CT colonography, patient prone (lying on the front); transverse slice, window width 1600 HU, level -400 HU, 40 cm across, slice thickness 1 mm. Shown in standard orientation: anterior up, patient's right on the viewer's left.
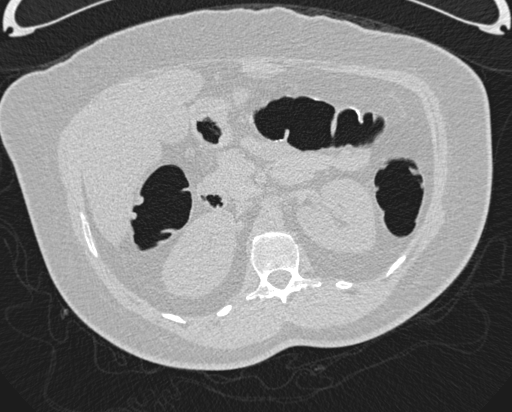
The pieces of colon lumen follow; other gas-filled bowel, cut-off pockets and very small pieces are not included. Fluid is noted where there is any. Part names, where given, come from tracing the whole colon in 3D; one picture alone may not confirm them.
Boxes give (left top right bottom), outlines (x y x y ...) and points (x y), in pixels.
Level: about 11 cm above the top of the iliac crests. The open lumen of the colon shows in 3 places.
1. Right colic (hepatic) flexure, on the patient's right: (132 165 190 249); 3.4 cm wide.
2. Transverse colon, on the patient's left: outline (284 97 305 97 330 105 334 112 329 124 332 138 339 114 345 110 353 110 360 125 368 113 374 124 379 119 382 126 370 141 363 143 347 142 337 146 330 143 316 149 300 149 288 141 288 128 284 129 282 138 273 139 264 135 255 122 256 113); 3.3 cm wide; gas-filled; some tagged residue lies along the wall.
3. Descending colon, on the patient's left: (375 160 422 235); 3.3 cm wide.